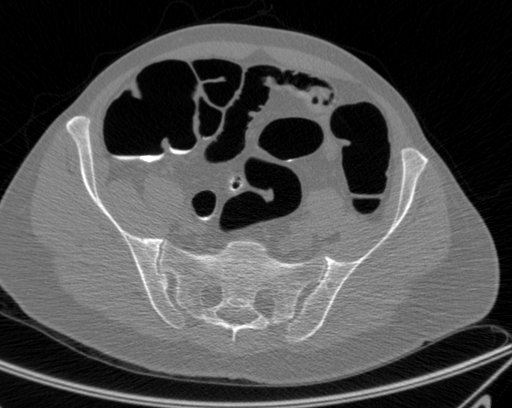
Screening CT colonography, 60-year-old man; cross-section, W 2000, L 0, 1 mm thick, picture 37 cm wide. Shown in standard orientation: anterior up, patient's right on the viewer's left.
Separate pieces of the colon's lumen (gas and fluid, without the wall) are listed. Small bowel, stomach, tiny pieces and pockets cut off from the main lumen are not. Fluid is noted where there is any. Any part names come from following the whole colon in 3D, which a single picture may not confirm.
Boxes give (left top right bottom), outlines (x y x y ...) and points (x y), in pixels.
The fluid lies against the back wall of the bowel, so the patient is supine (lying on the back).
Level: about 7 cm below the top of the iliac crests. Colon lumen: 6 pieces.
Colon, on the patient's right, at (104 60 196 161): 4.2 cm wide, about 5% fluid, contrast-tagged, about 810 HU, up to 8 mm deep, fluid at (169 144 189 154) and (112 151 164 161). Colon, on the patient's right, at (199 99 220 135): 1.4 cm wide. Colon, near the midline, at outline (250 159 290 170 299 183 299 202 294 209 283 215 259 219 235 228 224 228 220 222 222 213 225 204 232 198 251 192 266 203 274 200 271 186 261 188 247 179 245 167): 2.2 cm wide. Colon, on the patient's left, at (259 118 322 158): 2.8 cm wide. Colon, on the patient's left, at (331 103 389 193): 3.1 cm wide. Colon, on the patient's left, at (354 199 378 212): 0.9 cm wide.